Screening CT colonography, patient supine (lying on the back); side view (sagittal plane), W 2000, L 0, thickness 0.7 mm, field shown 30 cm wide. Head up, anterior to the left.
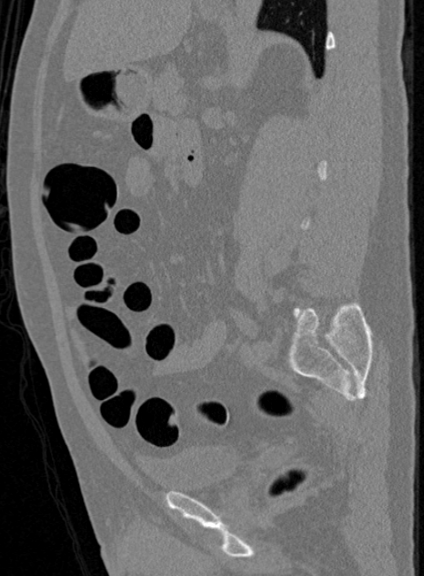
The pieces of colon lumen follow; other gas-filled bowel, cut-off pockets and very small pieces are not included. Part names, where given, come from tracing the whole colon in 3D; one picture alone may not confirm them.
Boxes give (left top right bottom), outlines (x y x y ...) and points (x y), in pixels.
The plane lies 4 cm left of the midline. The open lumen of the colon shows in 5 places.
1. Transverse colon: (43 164 115 230); 3.9 cm wide; filled with gas.
2. Sigmoid colon: (136 398 177 446); 2.1 cm wide; no fluid.
3. Sigmoid colon: outline (212 402 213 404 218 404 223 407 224 412 228 414 228 416 225 417 223 422 220 423 210 419 209 416 202 411 203 405 211 404); 1.1 cm wide; gas only.
4. Sigmoid colon near the rectum: (260 392 289 414); 1.4 cm wide; filled with gas.
5. Rectum: (272 473 301 493); 0.7 cm wide; gas-filled, no fluid.